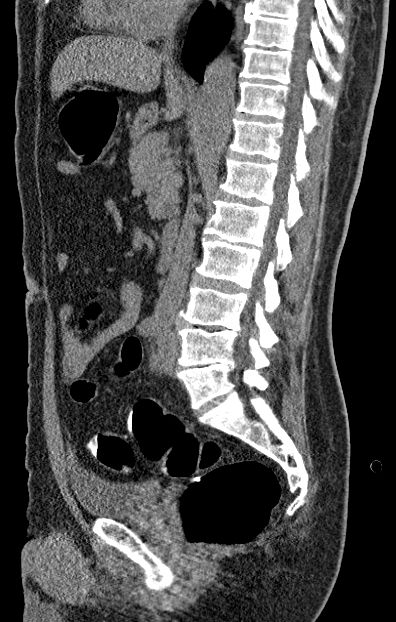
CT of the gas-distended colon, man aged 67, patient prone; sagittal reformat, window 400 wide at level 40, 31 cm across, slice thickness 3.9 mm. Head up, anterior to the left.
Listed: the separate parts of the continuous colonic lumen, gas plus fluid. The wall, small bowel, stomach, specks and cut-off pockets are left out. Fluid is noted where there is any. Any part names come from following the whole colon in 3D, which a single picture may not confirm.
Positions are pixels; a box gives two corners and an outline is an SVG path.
The plane lies in the midline. Colon lumen: 7 pieces.
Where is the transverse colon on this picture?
x1=60 y1=91 x2=116 y2=152, 3.7 cm wide; x1=85 y1=149 x2=100 y2=160, 0.5 cm wide.
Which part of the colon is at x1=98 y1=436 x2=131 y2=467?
Sigmoid colon, 1.9 cm wide, gas, with bright residue at its wall.
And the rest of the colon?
Sigmoid colon, outline M146 400L160 409L162 417H173L182 428L178 436L156 459L150 458L145 453L137 434L131 433L128 428L129 414L135 410V406L139 402Z, 2.7 cm wide, about 5% fluid, tagged bright, near 350 HU, up to 5 mm deep, fluid at x1=128 y1=413 x2=134 y2=432.
Rectosigmoid region, x1=163 y1=436 x2=196 y2=474, 1.9 cm wide, almost all gas.
Rectum, x1=183 y1=462 x2=278 y2=542, 5.7 cm wide.
Rectosigmoid region, x1=202 y1=444 x2=217 y2=466, 1.1 cm wide.